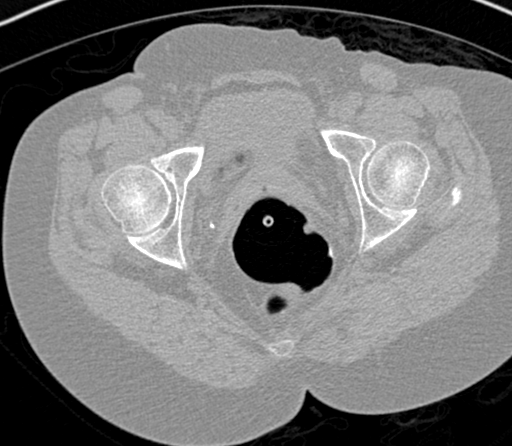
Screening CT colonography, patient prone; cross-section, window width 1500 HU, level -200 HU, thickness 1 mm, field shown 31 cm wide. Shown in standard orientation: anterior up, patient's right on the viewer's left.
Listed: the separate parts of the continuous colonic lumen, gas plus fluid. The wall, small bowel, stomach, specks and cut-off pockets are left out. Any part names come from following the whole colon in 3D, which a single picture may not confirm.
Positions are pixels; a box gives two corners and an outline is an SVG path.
Height: about 13 cm below the iliac crests. One piece of colon lumen.
| Part | Place | Width | Content |
| --- | --- | --- | --- |
| rectum | x1=233 y1=199 x2=331 y2=290 | 4.3 cm | gas, with bright residue at its wall |
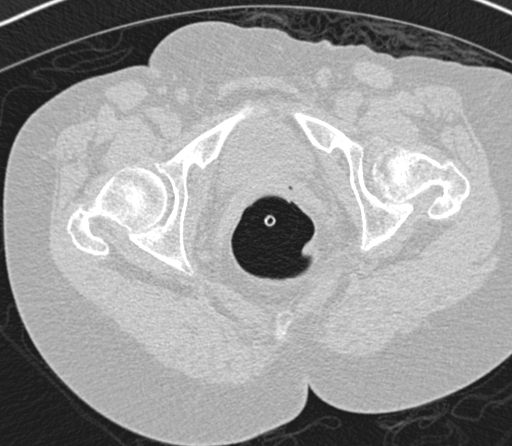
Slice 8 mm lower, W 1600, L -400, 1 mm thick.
Colon lumen: one piece.
| Part | Side | Place | Width | Content |
| --- | --- | --- | --- | --- |
| rectum | near the midline | x1=232 y1=197 x2=313 y2=277 | 4.1 cm | gas-filled, no fluid |
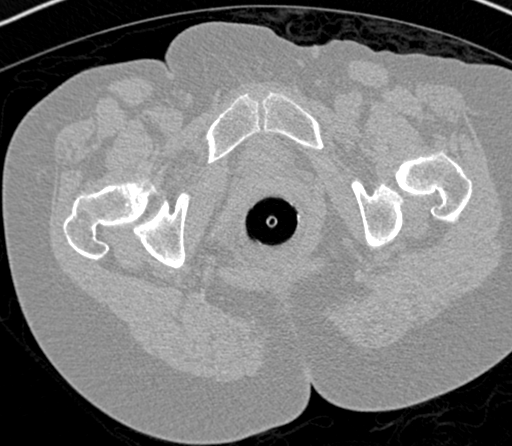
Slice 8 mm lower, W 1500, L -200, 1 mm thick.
One piece of colon lumen.
| Part | Side | Place | Width | Content |
| --- | --- | --- | --- | --- |
| rectum | near the midline | x1=246 y1=198 x2=296 y2=244 | 2.7 cm | no fluid |